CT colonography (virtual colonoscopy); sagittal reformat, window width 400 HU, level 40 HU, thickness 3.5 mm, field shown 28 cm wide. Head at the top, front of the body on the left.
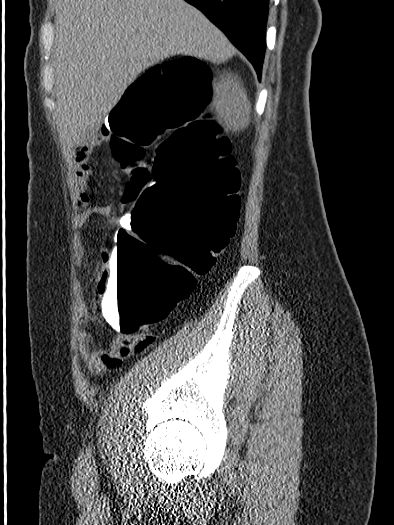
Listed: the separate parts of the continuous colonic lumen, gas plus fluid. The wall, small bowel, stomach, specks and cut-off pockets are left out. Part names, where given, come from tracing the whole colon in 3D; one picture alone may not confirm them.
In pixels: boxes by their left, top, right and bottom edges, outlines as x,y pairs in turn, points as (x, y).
Position: prone (lying on the front), as the fluid layers on the front side.
The plane lies 8 cm right of the midline. 4 separate pieces of colon lumen.
Cecum at outline (120,230,153,249,154,259,179,266,194,280,190,292,160,319,143,322,120,314,119,320,129,330,114,328,103,316,101,306,111,276,114,247,119,245,114,237): 4.6 cm wide, 15% of it is fluid, contrast-tagged, about 840 HU, up to 15 mm deep, fluid at (l=101, t=248, r=121, b=329). Right colic (hepatic) flexure at outline (187,57,206,66,210,76,207,103,192,119,163,128,147,144,111,127,110,115,131,85,154,67,162,77,166,74,164,64): 3.9 cm wide, gas, with bright residue at its wall. Transverse colon running into the right colic (hepatic) flexure at outline (113,137,126,142,129,145,140,148,142,151,141,155,135,158,131,158,130,160,120,160,116,156,113,148): 1.2 cm wide, gas only. Cecum near the ascending colon at outline (202,121,215,126,215,140,224,138,228,143,228,152,218,154,216,160,233,158,230,168,238,172,238,187,224,195,237,196,239,205,237,218,229,221,234,224,233,234,219,250,208,248,214,261,199,272,173,254,155,248,136,230,123,226,121,219,132,214,144,192,161,181,154,172,158,148,178,130,197,129,200,126,192,123): 5.8 cm wide, a little fluid, tagged (1820 HU), up to 8 mm deep, fluid at (l=121, t=214, r=132, b=230).